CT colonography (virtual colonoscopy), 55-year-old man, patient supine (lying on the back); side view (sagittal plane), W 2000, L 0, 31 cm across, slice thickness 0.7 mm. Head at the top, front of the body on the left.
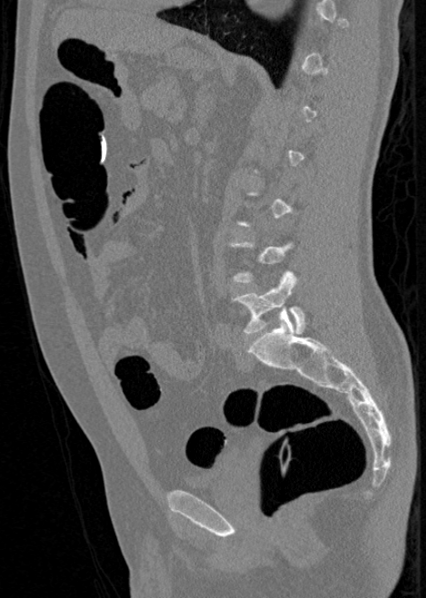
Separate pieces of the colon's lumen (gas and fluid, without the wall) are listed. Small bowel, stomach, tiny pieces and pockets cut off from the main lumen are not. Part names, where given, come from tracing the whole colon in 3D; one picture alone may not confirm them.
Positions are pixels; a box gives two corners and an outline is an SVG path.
The plane lies 2 cm left of the midline. 6 separate pieces of colon lumen.
1. Transverse colon: x1=40 y1=82 x2=107 y2=230; 4.3 cm wide; a little fluid, tagged bright, near 1130 HU, up to 6 mm deep, fluid at x1=99 y1=137 x2=106 y2=162.
2. Sigmoid colon: x1=115 y1=356 x2=159 y2=409; 2.4 cm wide; gas only.
3. Sigmoid colon: x1=186 y1=428 x2=224 y2=467; 2.2 cm wide; no fluid.
4. Rectosigmoid region: x1=224 y1=390 x2=256 y2=426; 2.1 cm wide; filled with gas.
5. Rectosigmoid region: x1=258 y1=385 x2=329 y2=431; 3.0 cm wide; filled with gas.
6. Rectum: outline M338 420L349 425L363 445L365 461L360 475L337 487L303 492L266 515L262 510L261 488L265 452L288 432Z (without the non-lumen island at outline M286 434L288 435L289 443L291 445L292 456L296 458L290 462V466L286 473V476L282 478L280 476L278 459L274 455L278 452L281 441Z); 4.5 cm wide; filled with gas.